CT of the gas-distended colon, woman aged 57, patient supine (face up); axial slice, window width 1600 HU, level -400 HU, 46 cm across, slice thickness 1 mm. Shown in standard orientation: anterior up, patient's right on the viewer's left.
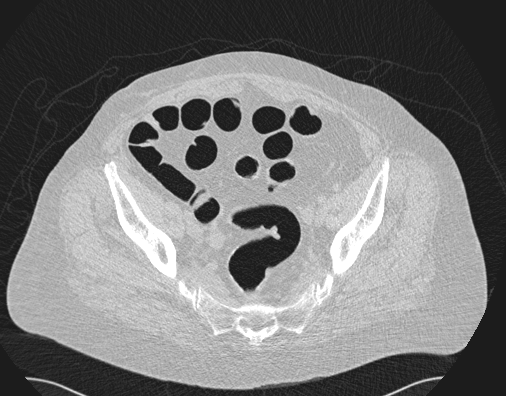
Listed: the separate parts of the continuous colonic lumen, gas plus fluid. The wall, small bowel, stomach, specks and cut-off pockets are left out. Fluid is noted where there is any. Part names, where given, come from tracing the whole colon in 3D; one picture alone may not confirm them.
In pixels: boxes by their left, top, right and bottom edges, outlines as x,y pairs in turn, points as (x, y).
Level: about 10 cm below the top of the iliac crests. 3 separate pieces of colon lumen.
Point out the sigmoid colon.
Sigmoid colon near the rectum, near the midline, outline (261,206,287,209,298,223,299,238,291,253,276,264,268,265,263,277,253,288,244,289,229,269,231,257,239,248,251,242,269,237,279,240,281,237,275,224,269,228,263,224,251,228,233,221,235,214), 3.2 cm wide, gas, with bright residue at its wall; near the midline, (l=270, t=162, r=294, b=181), 1.6 cm wide; on the patient's left, (l=290, t=106, r=320, b=134), 1.9 cm wide.